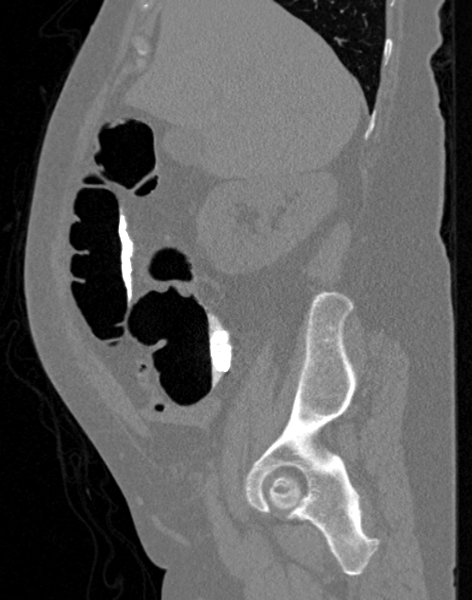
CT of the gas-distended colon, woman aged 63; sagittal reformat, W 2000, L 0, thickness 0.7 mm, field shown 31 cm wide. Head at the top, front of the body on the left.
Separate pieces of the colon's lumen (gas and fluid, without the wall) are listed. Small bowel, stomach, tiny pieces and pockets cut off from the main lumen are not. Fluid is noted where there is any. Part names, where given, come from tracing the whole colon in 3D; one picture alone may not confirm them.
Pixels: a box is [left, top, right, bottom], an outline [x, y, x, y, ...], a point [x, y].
The fluid lies against the posterior wall of the bowel, so the patient is supine (face up).
The plane lies 7 cm right of the midline. Colon lumen: 5 pieces.
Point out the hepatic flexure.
[95, 120, 154, 188], 3.4 cm wide.
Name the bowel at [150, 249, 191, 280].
Ascending colon, 2.0 cm wide.
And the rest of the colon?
Transverse colon near the hepatic flexure, [70, 188, 132, 339], 3.2 cm wide, fluid fills about 10%, tagged bright, near 1750 HU, up to 10 mm deep, fluid at [117, 210, 132, 301].
Cecum near the ascending colon, outline [170, 287, 181, 297, 192, 296, 205, 314, 212, 315, 226, 331, 231, 347, 227, 370, 213, 388, 190, 404, 178, 403, 161, 384, 153, 353, 168, 340, 160, 338, 145, 344, 131, 333, 128, 323, 141, 298, 151, 291, 166, 292], 4.1 cm wide, 15% of it is fluid, tagged bright, near 1620 HU, up to 17 mm deep, fluid at [206, 314, 231, 388].
Ascending colon near the hepatic flexure, [136, 177, 156, 195], 0.6 cm wide.